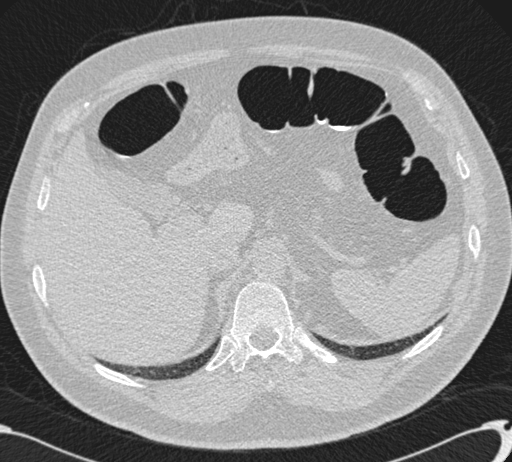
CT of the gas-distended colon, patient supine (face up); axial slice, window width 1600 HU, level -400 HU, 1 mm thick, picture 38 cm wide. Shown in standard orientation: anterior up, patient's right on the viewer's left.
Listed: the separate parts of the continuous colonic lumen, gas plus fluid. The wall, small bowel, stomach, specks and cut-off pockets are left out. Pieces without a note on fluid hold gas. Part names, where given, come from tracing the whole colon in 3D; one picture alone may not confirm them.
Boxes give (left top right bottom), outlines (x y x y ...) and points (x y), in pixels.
The slice lies about 18 cm above the top of the iliac crests. The open lumen of the colon shows in 4 places.
| Part | Side | Place | Width | Content |
| --- | --- | --- | --- | --- |
| right colic (hepatic) flexure | on the patient's right | (99 85 179 154) | 4.0 cm | gas |
| right colic (hepatic) flexure | on the patient's right | outline (169 82 175 82 183 88 186 98 185 102 182 104 182 107 179 106 173 94 167 86 167 83) | 0.9 cm | gas |
| transverse colon | on the patient's left | (238 66 384 129) | 4.0 cm | gas-filled; some tagged residue lies along the wall |
| splenic flexure | on the patient's left | outline (390 115 400 121 413 145 411 154 401 158 400 174 406 175 417 157 426 158 444 186 445 202 433 217 414 220 396 216 385 206 387 197 376 200 365 183 363 175 368 170 359 162 357 135) | 3.6 cm | gas |